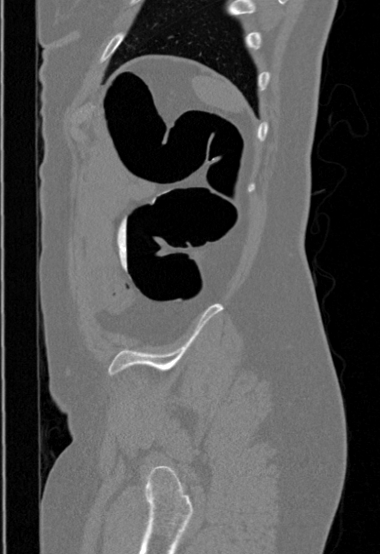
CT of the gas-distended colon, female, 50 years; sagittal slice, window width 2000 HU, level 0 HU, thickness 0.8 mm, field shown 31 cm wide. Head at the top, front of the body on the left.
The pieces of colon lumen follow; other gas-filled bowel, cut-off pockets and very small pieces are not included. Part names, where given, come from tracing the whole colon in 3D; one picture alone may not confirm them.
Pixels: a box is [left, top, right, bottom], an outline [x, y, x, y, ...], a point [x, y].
Patient prone: fluid settles along the anterior wall.
The plane lies 13 cm left of the midline. The open lumen of the colon shows in 2 places.
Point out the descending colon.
Descending colon running into the left colic (splenic) flexure, outline [125, 72, 138, 77, 147, 87, 165, 126, 162, 145, 176, 121, 188, 111, 213, 114, 233, 125, 242, 139, 242, 147, 231, 196, 214, 188, 207, 178, 209, 168, 222, 158, 219, 154, 209, 160, 213, 131, 207, 138, 202, 163, 185, 177, 158, 182, 128, 169, 111, 136, 104, 107, 109, 88], 4.3 cm wide, filled with gas; outline [187, 188, 206, 188, 230, 203, 236, 217, 220, 237, 196, 246, 188, 240, 185, 247, 173, 246, 161, 236, 152, 235, 159, 247, 154, 253, 156, 257, 185, 254, 195, 263, 200, 278, 200, 288, 194, 296, 154, 299, 146, 296, 123, 268, 119, 228, 123, 219, 136, 209, 153, 205, 157, 198, 172, 190], 4.4 cm wide, fluid fills about 5%, tagged bright, near 780 HU, up to 8 mm deep, fluid at [118, 218, 127, 270].